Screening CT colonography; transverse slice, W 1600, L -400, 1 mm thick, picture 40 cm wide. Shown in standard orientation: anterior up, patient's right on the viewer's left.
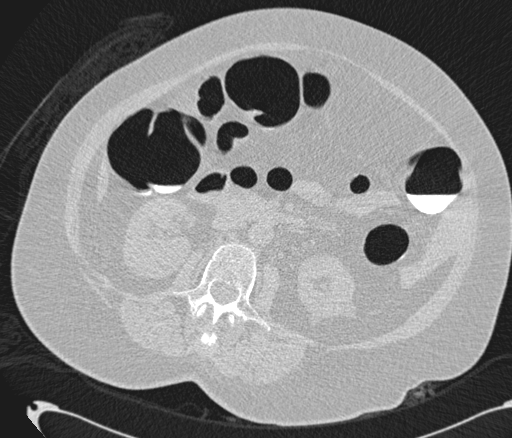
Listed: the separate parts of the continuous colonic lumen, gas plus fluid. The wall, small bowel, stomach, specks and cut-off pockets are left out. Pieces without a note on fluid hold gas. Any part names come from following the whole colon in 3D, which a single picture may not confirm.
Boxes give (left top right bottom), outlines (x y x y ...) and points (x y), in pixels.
The fluid lies against the posterior wall of the bowel, so the patient is supine (face up).
Level: about 7 cm above the iliac crests. 6 separate pieces of colon lumen.
1. Ascending colon near the right colic (hepatic) flexure, on the patient's right: (108 109 199 194); 4.4 cm wide; 5% of it is fluid, tagged bright, near 910 HU, up to 8 mm deep, fluid at (152 183 180 192) and (139 189 150 194).
2. Right colic (hepatic) flexure, near the midline: outline (190 117 195 119 201 125 204 131 205 138 202 143 192 133 188 126 188 121 189 123 191 121); 0.9 cm wide.
3. Transverse colon, on the patient's left: (225 57 298 125); 4.2 cm wide.
4. Transverse colon, on the patient's left: (303 73 329 105); 2.0 cm wide.
5. Descending colon, on the patient's left: (365 225 408 264); 2.9 cm wide.
6. Transverse colon, on the patient's left: (406 147 461 213); 3.8 cm wide; about 25% fluid, contrast-tagged, about 1000 HU, up to 16 mm deep, fluid at (408 193 456 213).